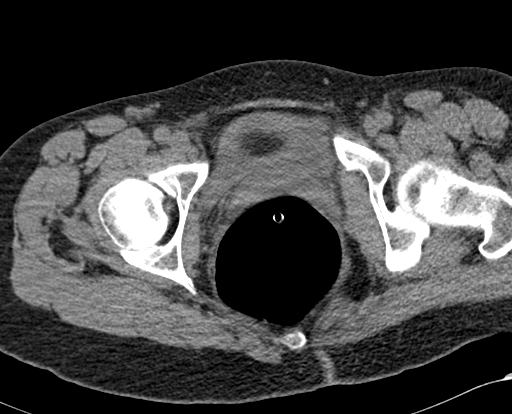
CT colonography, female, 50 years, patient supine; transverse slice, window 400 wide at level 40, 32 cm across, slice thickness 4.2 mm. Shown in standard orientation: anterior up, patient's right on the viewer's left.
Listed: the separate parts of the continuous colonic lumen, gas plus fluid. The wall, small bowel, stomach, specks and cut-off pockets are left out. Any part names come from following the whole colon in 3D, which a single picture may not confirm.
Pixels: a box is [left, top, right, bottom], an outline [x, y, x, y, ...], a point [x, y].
Height: about 17 cm below the top of the iliac crests. The open lumen of the colon shows in one place.
1. Rectum near the sigmoid colon, near the midline: [217, 201, 338, 321]; 6.9 cm wide; filled with gas.
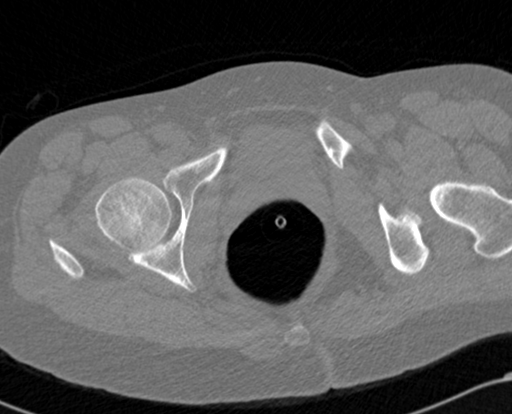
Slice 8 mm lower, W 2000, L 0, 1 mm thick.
Colon lumen: one piece.
1. Rectum, near the midline: [228, 202, 323, 302]; 5.5 cm wide; gas-filled, no fluid.
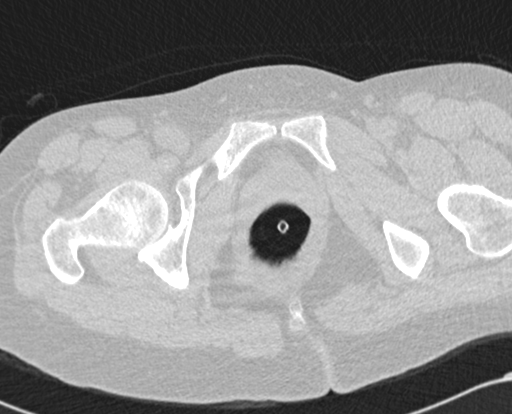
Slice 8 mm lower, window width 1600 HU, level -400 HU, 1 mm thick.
One piece of colon lumen.
1. Rectum, near the midline: [251, 205, 309, 262]; 3.0 cm wide; no fluid.